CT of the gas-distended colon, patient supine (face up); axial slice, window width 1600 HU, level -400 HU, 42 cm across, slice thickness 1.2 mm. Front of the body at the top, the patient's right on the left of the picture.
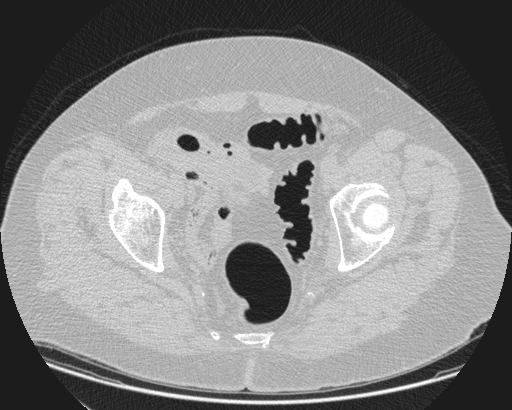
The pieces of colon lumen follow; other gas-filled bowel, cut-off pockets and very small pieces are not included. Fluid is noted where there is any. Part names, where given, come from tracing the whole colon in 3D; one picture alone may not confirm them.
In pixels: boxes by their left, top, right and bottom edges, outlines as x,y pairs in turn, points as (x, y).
Level: about 14 cm below the top of the iliac crests. Colon lumen: 3 pieces.
| Part | Side | Place | Width |
| --- | --- | --- | --- |
| rectum | near the midline | (l=226, t=244, r=290, b=322) | 4.3 cm |
| sigmoid colon | near the midline | outline (302,114,306,117,309,116,315,127,315,140,313,142,309,143,306,134,302,133,300,136,301,144,298,146,288,143,282,148,278,140,273,143,272,148,251,144,248,133,254,125,263,122,270,123,273,120,285,125,289,118,301,125) | 1.9 cm |
| sigmoid colon | on the patient's left | outline (305,161,310,162,313,168,310,170,312,175,309,177,310,182,304,186,307,195,300,199,300,203,308,206,307,218,310,220,311,231,309,246,301,253,303,258,297,257,295,261,287,245,295,247,297,242,293,238,284,237,286,229,291,229,294,224,278,213,281,206,275,202,275,191,277,186,282,187,286,184,284,176,288,176,289,172,292,176,296,176,299,165) | 1.9 cm |